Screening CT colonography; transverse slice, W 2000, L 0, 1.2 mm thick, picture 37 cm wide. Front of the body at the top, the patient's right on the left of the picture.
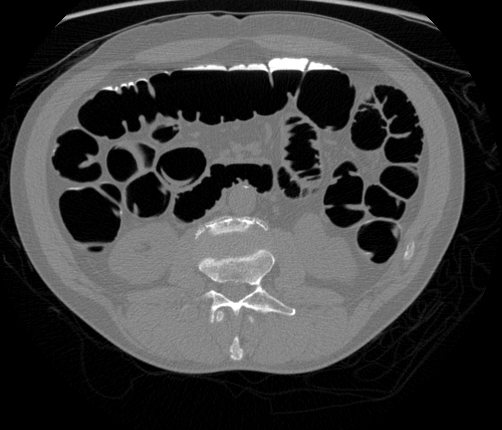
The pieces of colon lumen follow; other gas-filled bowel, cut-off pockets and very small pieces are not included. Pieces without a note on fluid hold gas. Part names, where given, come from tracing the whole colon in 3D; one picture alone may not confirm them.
Pixels: a box is [left, top, right, bottom], an outline [x, y, x, y, ...], a point [x, y].
The fluid lies against the anterior wall of the bowel, so the patient is prone (face down).
The slice lies about 7 cm above the iliac crests. 5 separate pieces of colon lumen.
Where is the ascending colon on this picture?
On the patient's right, [60, 188, 119, 241], 3.5 cm wide; on the patient's right, [101, 184, 120, 200], 0.7 cm wide.
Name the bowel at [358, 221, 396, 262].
Descending colon, 2.2 cm wide.
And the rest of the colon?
Transverse colon, on the patient's right, [52, 130, 100, 181], 2.1 cm wide.
Transverse colon, across the midline, outline [283, 57, 306, 58, 346, 75, 354, 94, 342, 127, 320, 127, 299, 109, 302, 71, 293, 95, 287, 91, 283, 106, 269, 114, 254, 109, 249, 118, 225, 121, 221, 114, 210, 124, 199, 119, 198, 110, 193, 120, 181, 109, 176, 118, 157, 111, 150, 121, 141, 113, 137, 130, 122, 119, 124, 132, 115, 138, 96, 134, 79, 120, 81, 107, 104, 87, 132, 82, 137, 94, 142, 78, 154, 99, 150, 79, 158, 74], 3.8 cm wide, fluid fills about 10%, contrast-tagged, about 1010 HU, up to 13 mm deep, fluid at [189, 57, 337, 73] and [103, 82, 133, 94].